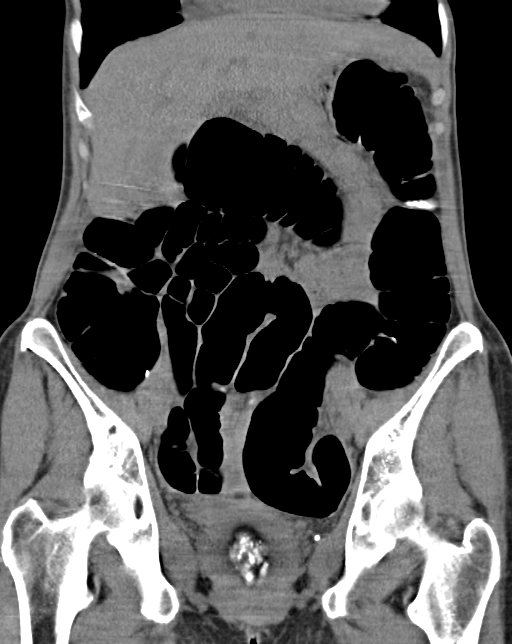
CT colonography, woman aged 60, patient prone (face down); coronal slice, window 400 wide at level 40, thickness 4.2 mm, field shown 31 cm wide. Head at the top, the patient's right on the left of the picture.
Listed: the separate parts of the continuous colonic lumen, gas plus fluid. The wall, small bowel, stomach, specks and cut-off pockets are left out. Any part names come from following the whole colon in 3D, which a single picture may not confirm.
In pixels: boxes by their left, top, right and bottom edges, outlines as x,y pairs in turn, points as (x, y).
9 separate pieces of colon lumen.
Cecum, on the patient's right, at (l=58, t=273, r=158, b=387): 3.8 cm wide, filled with gas. Cecum, on the patient's right, at (l=75, t=254, r=101, b=267): 0.7 cm wide, filled with gas. Ascending colon near the cecum, on the patient's right, at (l=85, t=219, r=149, b=265): 2.3 cm wide, gas only. Transverse colon near the right colic (hepatic) flexure, across the midline, at outline (214,119,242,125,262,141,267,135,279,139,285,144,282,156,290,147,296,149,299,156,291,169,294,174,306,157,311,168,321,174,318,185,329,184,335,207,333,223,314,235,305,235,297,226,309,213,291,223,284,219,292,208,279,216,270,215,279,201,277,195,261,215,256,210,225,211,224,205,210,208,192,196,184,181,190,144,203,125): 4.8 cm wide, filled with gas. Sigmoid colon, across the midline, at (l=198, t=273, r=310, b=390): 2.7 cm wide, gas only. Rectum, near the midline, at (l=231, t=539, r=261, b=563): 1.3 cm wide, fluid-filled, almost no gas, tagged bright, near 370 HU. Sigmoid colon near the descending colon, on the patient's left, at outline (340,303,367,306,376,314,378,325,374,335,367,333,368,340,359,352,344,344,325,351,319,400,313,406,315,421,309,427,303,461,287,472,290,477,303,472,323,492,315,450,324,438,332,437,344,455,348,479,329,513,296,513,264,501,253,491,244,452,255,411,277,392,294,356,302,352,307,340,313,339,316,321,324,309): 3.5 cm wide, no fluid. Splenic flexure running into the transverse colon, on the patient's left, at outline (357,62,369,62,397,79,397,94,410,89,425,127,421,134,429,142,429,156,424,161,429,165,424,171,406,176,429,177,428,196,435,202,431,208,408,205,399,193,397,179,385,175,376,149,365,145,363,134,357,133,353,140,339,128,335,109,339,82,345,70): 3.7 cm wide, fluid fills about 5%, tagged bright, near 610 HU, fluid at (l=402, t=191, r=435, b=206). Transverse colon, on the patient's left, at outline (394,211,426,212,437,222,443,272,432,273,427,280,446,279,447,290,439,290,436,295,447,296,448,312,445,320,426,319,427,325,443,326,443,330,417,372,408,372,408,379,400,384,369,387,359,379,359,358,375,348,379,338,395,346,400,344,396,335,385,330,389,321,401,323,401,319,387,315,381,307,382,294,396,291,375,285,370,265,376,233): 3.9 cm wide, gas only.